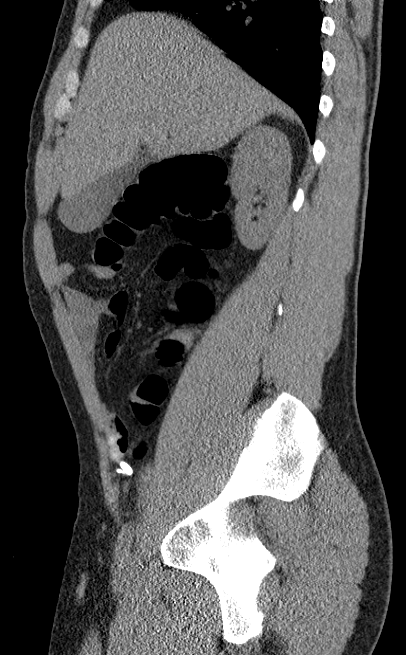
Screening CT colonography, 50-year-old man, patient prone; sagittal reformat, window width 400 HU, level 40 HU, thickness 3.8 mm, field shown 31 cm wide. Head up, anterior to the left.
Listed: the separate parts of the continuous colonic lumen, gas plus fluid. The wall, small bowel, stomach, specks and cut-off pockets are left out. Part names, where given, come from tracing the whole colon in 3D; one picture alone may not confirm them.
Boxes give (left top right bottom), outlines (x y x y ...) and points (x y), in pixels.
The plane lies 6 cm right of the midline. Colon lumen: 5 pieces.
1. Transverse colon: (97 239 120 261); 1.4 cm wide; no fluid.
2. Transverse colon: (105 223 131 243); 1.2 cm wide; gas-filled, no fluid.
3. Transverse colon running into the hepatic flexure: outline (191 156 214 157 223 163 225 176 221 185 225 196 220 207 213 205 207 215 197 217 192 206 184 212 175 203 171 214 160 213 140 228 115 214 117 205 130 206 125 197 129 187 142 191 142 172 164 161); 3.8 cm wide; gas only.
4. Cecum: (158 343 177 360); 0.8 cm wide; gas-filled, no fluid.
5. Cecum near the ascending colon: (178 286 210 318); 2.2 cm wide; no fluid.